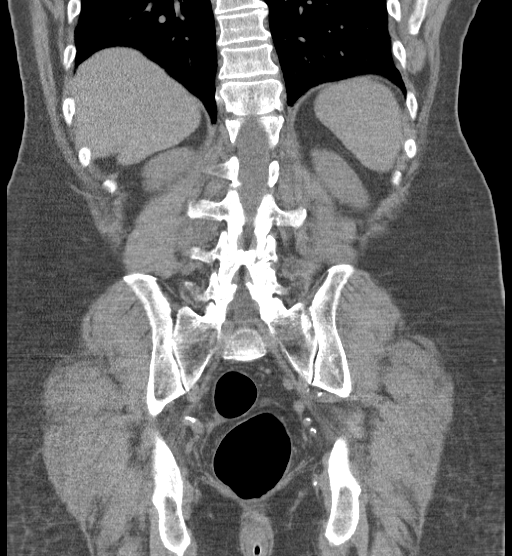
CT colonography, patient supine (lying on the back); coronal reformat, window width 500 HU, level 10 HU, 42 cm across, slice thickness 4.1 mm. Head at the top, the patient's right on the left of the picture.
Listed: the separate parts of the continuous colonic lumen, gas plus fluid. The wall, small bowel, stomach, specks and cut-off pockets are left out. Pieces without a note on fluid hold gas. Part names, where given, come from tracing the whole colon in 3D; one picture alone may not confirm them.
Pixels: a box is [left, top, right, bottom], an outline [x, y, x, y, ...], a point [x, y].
The open lumen of the colon shows in 2 places.
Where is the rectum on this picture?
Near the midline, [215, 415, 289, 496], 5.5 cm wide.
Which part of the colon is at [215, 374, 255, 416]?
Upper rectum or lowest sigmoid colon, 3.1 cm wide.